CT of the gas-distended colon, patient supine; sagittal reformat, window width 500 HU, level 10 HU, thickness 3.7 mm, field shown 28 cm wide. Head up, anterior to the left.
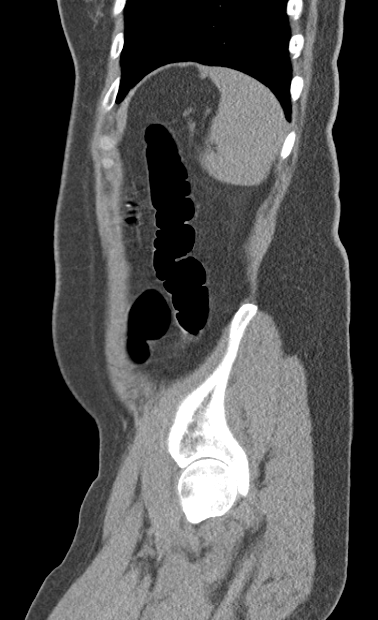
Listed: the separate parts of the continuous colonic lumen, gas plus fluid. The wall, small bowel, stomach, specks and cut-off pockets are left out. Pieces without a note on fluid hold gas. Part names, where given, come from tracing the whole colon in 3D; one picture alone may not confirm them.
In pixels: boxes by their left, top, right and bottom edges, outlines as x,y pairs in turn, points as (x, y).
The plane lies 11 cm left of the midline. Colon lumen: 2 pieces.
Sigmoid colon at outline (151,292,162,299,168,313,168,319,161,334,156,337,144,337,142,339,145,353,138,355,133,349,132,342,134,336,131,323,132,311,138,300,143,295): 2.6 cm wide. Descending colon near the left colic (splenic) flexure at outline (152,127,160,128,168,137,183,168,182,180,187,182,188,192,182,196,192,204,191,217,182,221,192,228,192,245,172,260,179,263,193,259,203,270,204,280,199,285,206,290,206,314,202,325,193,332,178,319,181,310,175,307,173,294,164,284,167,279,161,279,155,267,155,240,163,228,157,224,158,209,152,195,148,155,151,143,147,138): 2.5 cm wide.